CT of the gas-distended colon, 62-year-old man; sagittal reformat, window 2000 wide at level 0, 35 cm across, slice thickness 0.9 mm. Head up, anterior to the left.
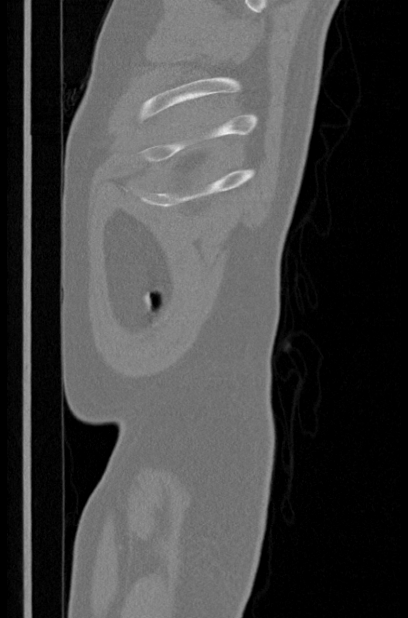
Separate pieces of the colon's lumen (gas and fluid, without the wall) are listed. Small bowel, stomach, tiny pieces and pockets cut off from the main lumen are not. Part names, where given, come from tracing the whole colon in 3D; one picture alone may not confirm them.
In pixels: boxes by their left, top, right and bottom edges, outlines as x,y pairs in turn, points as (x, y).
Position: prone (face down), as the fluid layers on the anterior side.
The plane lies 17 cm right of the midline. One piece of colon lumen.
1. Colonic loop: (l=144, t=292, r=159, b=311); 1.2 cm wide; both gas and fluid.